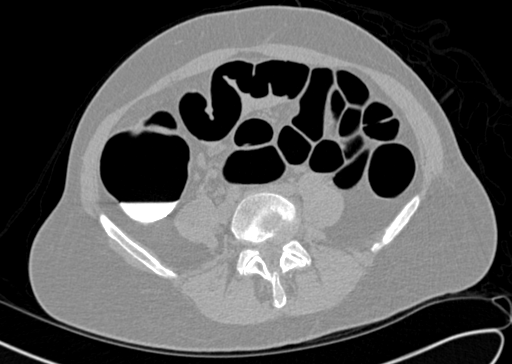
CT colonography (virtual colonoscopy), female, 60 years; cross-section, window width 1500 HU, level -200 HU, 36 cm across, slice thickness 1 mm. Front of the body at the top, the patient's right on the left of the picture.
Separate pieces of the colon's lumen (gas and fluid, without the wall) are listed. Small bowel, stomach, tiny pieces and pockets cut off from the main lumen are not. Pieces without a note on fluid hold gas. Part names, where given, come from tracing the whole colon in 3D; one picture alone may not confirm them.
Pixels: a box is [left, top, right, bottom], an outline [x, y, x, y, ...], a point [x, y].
Patient supine (lying on the back): fluid settles along the back wall.
Height: about 1 cm below the top of the iliac crests. Colon lumen: 4 pieces.
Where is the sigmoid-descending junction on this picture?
On the patient's left, [369, 144, 414, 196], 3.1 cm wide.
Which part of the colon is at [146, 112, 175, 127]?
Cecum-ascending junction, 1.0 cm wide.
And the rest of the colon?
Cecum near the ascending colon, on the patient's right, [100, 132, 188, 222], 5.5 cm wide, fluid fills about 15%, tagged bright, near 700 HU, up to 16 mm deep, fluid at [120, 200, 176, 222].
Sigmoid colon, near the midline, [223, 146, 284, 183], 2.4 cm wide.